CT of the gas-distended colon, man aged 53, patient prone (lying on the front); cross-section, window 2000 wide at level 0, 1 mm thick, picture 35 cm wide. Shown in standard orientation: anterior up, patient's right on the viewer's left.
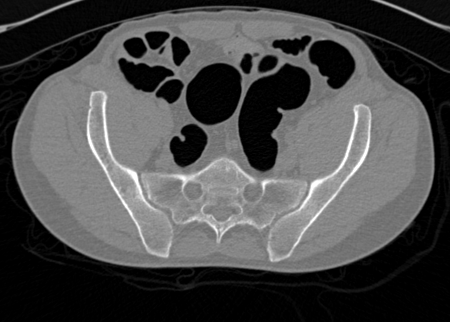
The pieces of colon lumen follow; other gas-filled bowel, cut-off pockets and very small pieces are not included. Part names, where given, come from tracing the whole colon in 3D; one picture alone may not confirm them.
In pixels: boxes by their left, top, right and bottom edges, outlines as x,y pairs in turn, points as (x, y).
Height: about 6 cm below the iliac crests. The open lumen of the colon shows in 4 places.
1. Sigmoid colon near the rectum, near the midline: (l=186, t=64, r=240, b=123); 4.0 cm wide; gas-filled, no fluid.
2. Sigmoid colon, on the patient's left: outline (285,64,304,70,309,78,308,92,300,105,276,108,281,117,270,132,276,142,276,154,272,166,262,170,251,165,244,151,239,116,251,85,274,75); 3.0 cm wide; gas only.
3. Sigmoid colon, on the patient's left: (l=259, t=56, r=276, b=70); 1.0 cm wide; no fluid.
4. Sigmoid colon, on the patient's left: (l=309, t=41, r=354, b=87); 2.5 cm wide; gas-filled, no fluid.